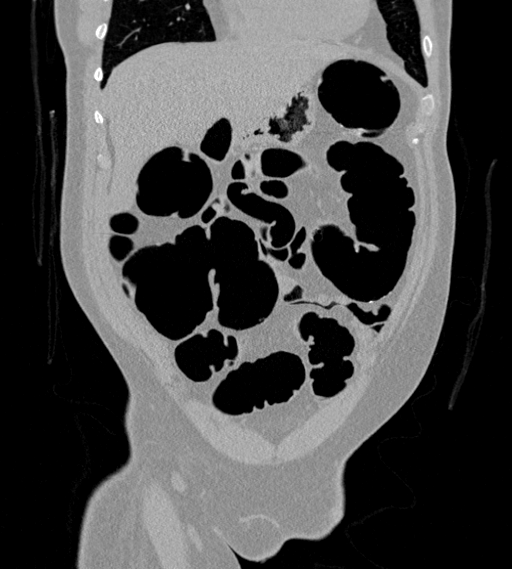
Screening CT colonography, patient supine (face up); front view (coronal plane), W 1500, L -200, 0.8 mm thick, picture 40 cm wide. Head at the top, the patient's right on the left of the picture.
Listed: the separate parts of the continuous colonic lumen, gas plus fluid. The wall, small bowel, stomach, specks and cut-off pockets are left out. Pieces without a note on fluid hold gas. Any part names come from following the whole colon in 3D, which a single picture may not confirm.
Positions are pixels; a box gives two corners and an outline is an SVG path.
9 separate pieces of colon lumen.
1. Colonic loop, on the patient's right: x1=110 y1=235 x2=131 y2=259; 1.6 cm wide.
2. Colonic loop, on the patient's right: x1=111 y1=213 x2=137 y2=233; 1.5 cm wide.
3. Colonic loop, on the patient's right: outline M220 217L240 221L251 229L257 260L271 269L276 280V299L270 312L258 319L261 321L237 330L224 325L219 320L217 302L220 283L215 282L216 269L212 267L207 272L211 309L190 333L171 339L160 333L138 308L137 286L123 274L124 265L139 250L165 244L174 246L176 236L192 226L202 228L209 240L211 225Z; 5.6 cm wide.
4. Colonic loop, on the patient's right: x1=137 y1=147 x2=211 y2=217; 4.4 cm wide.
5. Colonic loop, on the patient's right: outline M211 330L221 334L225 347L229 345L228 337H233L236 354L232 358L226 357L217 370L213 363L209 364L210 376L205 380L195 381L179 367L175 350L180 344L196 335L207 338Z; 2.7 cm wide.
6. Colonic loop, near the midline: x1=213 y1=352 x2=304 y2=413; 3.5 cm wide.
7. Colonic loop, on the patient's left: x1=300 y1=312 x2=353 y2=396; 2.8 cm wide.
8. Colonic loop, on the patient's left: outline M340 141L379 146L401 165L398 177L405 179V186L413 194V203L407 210L413 213L414 224L402 271L391 290L368 301L342 292L323 274L313 255L314 235L318 230L321 234L325 226H334L349 237L356 253L360 246L369 252L380 249L358 239L348 207L353 193L341 183L347 170H337L328 162V150Z; 4.5 cm wide.
9. Colonic loop, on the patient's left: x1=318 y1=60 x2=399 y2=129; 4.7 cm wide.